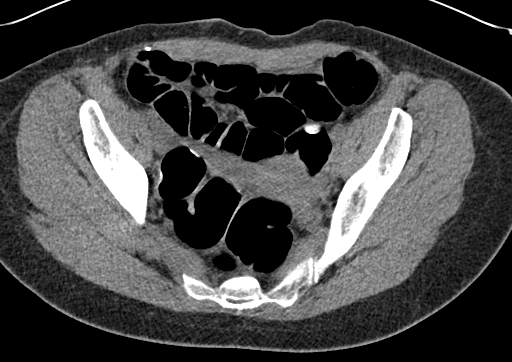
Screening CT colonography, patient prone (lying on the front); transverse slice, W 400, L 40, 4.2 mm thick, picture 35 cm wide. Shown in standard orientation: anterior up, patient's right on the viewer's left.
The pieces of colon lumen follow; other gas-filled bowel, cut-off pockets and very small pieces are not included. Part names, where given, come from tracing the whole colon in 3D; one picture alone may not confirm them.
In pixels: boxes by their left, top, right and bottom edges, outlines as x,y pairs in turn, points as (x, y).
Level: about 10 cm below the top of the iliac crests. 5 separate pieces of colon lumen.
1. Sigmoid colon, on the patient's right: (l=160, t=149, r=204, b=197); 2.5 cm wide; gas, with bright residue at its wall.
2. Sigmoid colon, on the patient's right: outline (213,180,223,182,236,194,237,200,219,238,207,246,193,245,179,234,176,219,169,215,166,206,183,203,185,212,190,217,195,216,196,200,206,185); 2.5 cm wide; gas-filled, no fluid.
3. Sigmoid colon, near the midline: (l=227, t=201, r=290, b=269); 2.6 cm wide; no fluid.
4. Sigmoid colon, on the patient's left: outline (302,132,311,136,319,136,321,134,326,135,329,150,325,152,325,160,320,163,319,168,317,169,312,168,302,158,300,147,298,145,294,146,291,150,287,147,287,140); 1.7 cm wide; gas only.
5. Sigmoid colon, on the patient's left: (l=324, t=54, r=374, b=102); 2.0 cm wide; gas only.